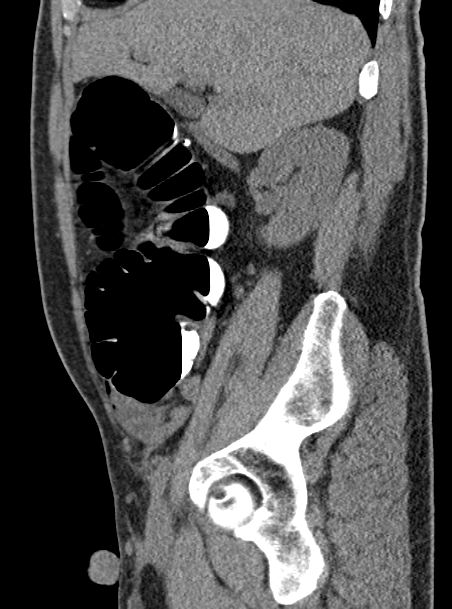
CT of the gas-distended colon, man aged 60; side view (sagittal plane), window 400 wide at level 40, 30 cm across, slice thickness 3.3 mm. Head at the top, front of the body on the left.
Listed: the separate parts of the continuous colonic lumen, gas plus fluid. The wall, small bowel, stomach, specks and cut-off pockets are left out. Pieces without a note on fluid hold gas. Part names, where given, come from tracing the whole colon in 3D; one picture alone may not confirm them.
Boxes give (left top right bottom), outlines (x y x y ...) and points (x y), in pixels.
Position: supine (face up), as the fluid layers on the back side.
The plane lies 7 cm right of the midline. 9 separate pieces of colon lumen.
Transverse colon running into the hepatic flexure at outline (73 140 76 141 80 146 85 147 88 150 96 161 95 168 90 169 89 171 82 172 78 171 75 168 71 151 71 144): 1.3 cm wide. Hepatic flexure at outline (108 77 131 82 172 123 170 133 130 168 107 160 99 146 89 145 74 133 74 129 85 125 77 113 83 94): 4.5 cm wide. Transverse colon near the hepatic flexure at (80 184 119 225): 1.6 cm wide. Cecum near the ascending colon at (86 246 223 401): 4.7 cm wide, 10% of it is fluid, tagged (860 HU), up to 13 mm deep, fluid at (207 260 223 297) and (179 328 198 377). Transverse colon at (101 235 117 247): 0.7 cm wide. Ascending colon near the hepatic flexure at outline (175 147 181 147 184 149 188 155 188 160 165 177 160 178 155 183 150 184 149 186 144 186 140 180 142 176 156 166): 1.1 cm wide. Ascending colon at outline (192 164 196 164 201 173 201 181 198 186 186 190 185 192 178 193 177 195 169 196 168 198 155 198 152 195 156 188 179 175): 1.3 cm wide. Ascending colon at (170 194 203 210): 0.8 cm wide. Ascending colon at (176 208 227 247): 2.4 cm wide, fluid fills about 45%, tagged bright, near 800 HU, up to 16 mm deep, fluid at (204 208 227 247).